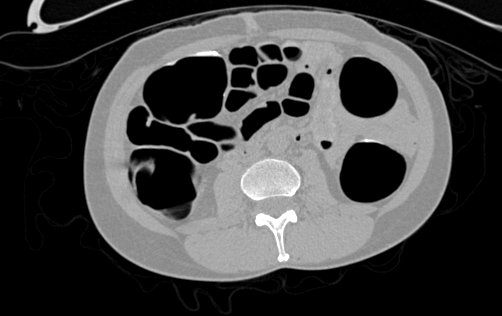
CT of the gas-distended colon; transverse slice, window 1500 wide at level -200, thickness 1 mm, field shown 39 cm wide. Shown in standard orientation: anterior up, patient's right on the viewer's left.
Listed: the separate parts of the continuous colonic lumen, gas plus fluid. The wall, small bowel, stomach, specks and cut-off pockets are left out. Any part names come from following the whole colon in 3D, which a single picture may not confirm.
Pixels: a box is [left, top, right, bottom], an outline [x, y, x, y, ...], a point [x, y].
The fluid lies against the front wall of the bowel, so the patient is prone (face down).
The slice lies about 5 cm above the iliac crests. The open lumen of the colon shows in 4 places.
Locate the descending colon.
On the patient's left, [340, 143, 405, 201], 4.4 cm wide, gas-filled; some tagged residue lies along the wall.
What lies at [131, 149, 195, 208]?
Ascending colon, 3.3 cm wide, gas-filled, no fluid.
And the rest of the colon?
Transverse colon, on the patient's right, [143, 52, 226, 123], 4.4 cm wide, under 5% fluid, contrast-tagged, about 560 HU, up to 4 mm deep, fluid at [190, 52, 219, 56].
Transverse colon, on the patient's left, [339, 58, 396, 116], 4.2 cm wide, gas only.